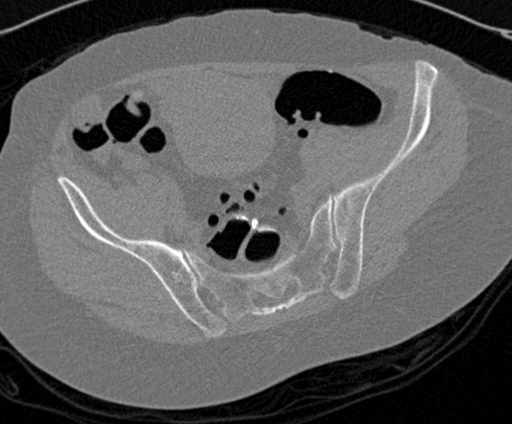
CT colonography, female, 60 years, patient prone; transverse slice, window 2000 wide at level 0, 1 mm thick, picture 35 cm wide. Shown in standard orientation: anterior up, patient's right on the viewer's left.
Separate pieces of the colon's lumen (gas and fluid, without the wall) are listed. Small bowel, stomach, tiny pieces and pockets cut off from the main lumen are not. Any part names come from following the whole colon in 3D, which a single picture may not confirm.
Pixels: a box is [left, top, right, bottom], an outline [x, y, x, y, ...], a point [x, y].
Level: about 7 cm below the iliac crests. Colon lumen: 5 pieces.
1. Loop of colon, on the patient's right: outline [126, 96, 126, 100, 122, 102, 124, 108, 129, 113, 139, 118, 143, 114, 138, 104, 142, 103, 148, 107, 149, 116, 147, 121, 129, 140, 122, 141, 114, 136, 107, 125, 107, 119, 110, 111, 117, 104, 121, 103]; 1.9 cm wide; gas-filled, no fluid.
2. Loop of colon, on the patient's right: [141, 128, 164, 151]; 1.4 cm wide; gas-filled, no fluid.
3. Loop of colon, near the midline: outline [230, 221, 246, 222, 249, 226, 249, 229, 237, 248, 235, 256, 232, 258, 219, 254, 211, 246, 207, 245, 217, 233, 222, 233]; 1.6 cm wide; gas, with bright residue at its wall.
4. Loop of colon, near the midline: [246, 233, 278, 260]; 1.6 cm wide; gas, with bright residue at its wall.
5. Loop of colon, on the patient's left: [276, 71, 380, 124]; 3.1 cm wide; gas-filled, no fluid.